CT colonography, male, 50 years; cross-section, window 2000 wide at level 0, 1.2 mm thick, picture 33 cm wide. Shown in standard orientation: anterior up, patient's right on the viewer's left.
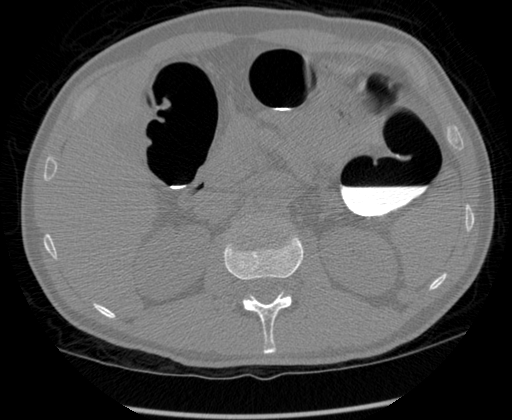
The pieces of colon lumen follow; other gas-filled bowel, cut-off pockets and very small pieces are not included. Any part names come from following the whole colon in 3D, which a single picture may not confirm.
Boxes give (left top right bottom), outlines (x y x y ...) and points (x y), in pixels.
Position: supine (face up), as the fluid layers on the back side.
The slice lies about 10 cm above the iliac crests. Colon lumen: 4 pieces.
Right colic (hepatic) flexure, on the patient's right, at (147 63 217 184): 3.6 cm wide, gas, with bright residue at its wall. Transverse colon, near the midline, at (249 50 304 110): 3.5 cm wide, almost all gas. Descending colon, on the patient's left, at outline (400 112 418 119 433 137 441 157 437 173 421 194 397 209 374 216 354 213 341 193 342 172 349 162 369 157 376 167 382 158 408 162 413 156 392 151 385 139 387 121): 3.2 cm wide, fluid fills about 35%, tagged (1180 HU), up to 22 mm deep, fluid at (341 183 426 216). Transverse colon near the left colic (splenic) flexure, on the patient's left, at (368 80 388 95): 0.6 cm wide, filled with gas.